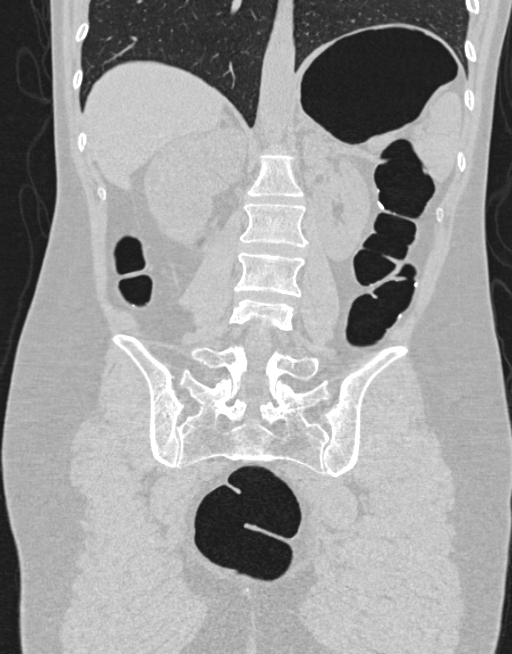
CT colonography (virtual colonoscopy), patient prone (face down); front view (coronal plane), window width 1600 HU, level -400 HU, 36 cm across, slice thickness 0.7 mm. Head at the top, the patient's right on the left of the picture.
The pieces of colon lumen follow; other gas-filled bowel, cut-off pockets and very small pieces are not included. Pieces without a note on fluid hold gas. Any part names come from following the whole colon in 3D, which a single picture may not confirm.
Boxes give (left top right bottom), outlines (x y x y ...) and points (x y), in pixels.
6 separate pieces of colon lumen.
Right colic (hepatic) flexure running into the ascending colon, on the patient's right, at (115 237 144 273): 1.9 cm wide. Ascending colon near the right colic (hepatic) flexure, on the patient's right, at (119 275 151 304): 1.8 cm wide. Rectum near the sigmoid colon, near the midline, at (195 466 300 579): 3.5 cm wide. Descending colon, on the patient's left, at outline (405 265 412 266 414 270 413 290 407 306 372 344 352 344 347 338 347 326 354 301 363 295 377 299 374 291 382 284 406 280 405 275 397 275): 2.8 cm wide. Descending colon, on the patient's left, at outline (382 213 413 223 413 239 406 245 406 252 402 258 389 254 381 255 394 264 392 270 380 279 362 284 357 279 354 258 360 250 366 248 365 241 377 232 375 222): 2.4 cm wide. Descending colon, on the patient's left, at (375 140 433 217): 3.5 cm wide.